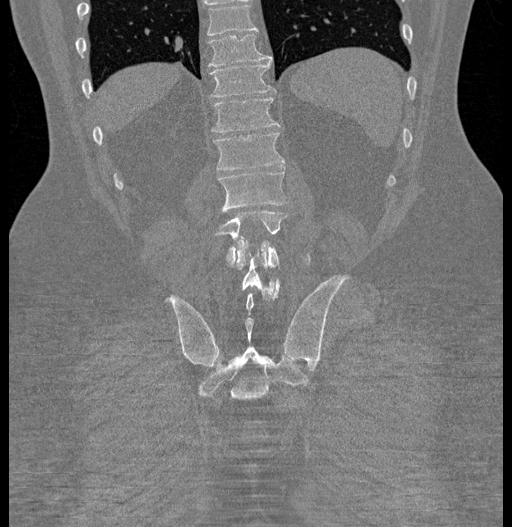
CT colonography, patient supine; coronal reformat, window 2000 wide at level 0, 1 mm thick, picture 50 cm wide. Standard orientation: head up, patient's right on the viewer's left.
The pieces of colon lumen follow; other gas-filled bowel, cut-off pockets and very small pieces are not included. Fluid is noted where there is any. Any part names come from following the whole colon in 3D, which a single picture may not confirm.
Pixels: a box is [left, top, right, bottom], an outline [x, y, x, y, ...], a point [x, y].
One piece of colon lumen.
1. Rectum, near the midline: [237, 424, 263, 442]; 1.7 cm wide; fluid-filled, almost no gas, not tagged, about 90 HU.